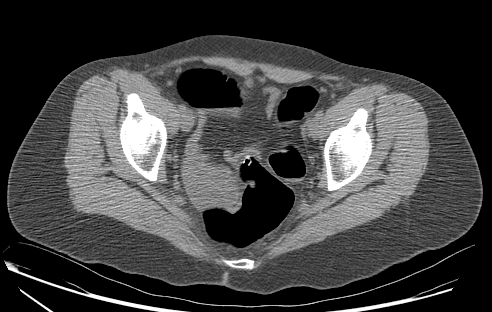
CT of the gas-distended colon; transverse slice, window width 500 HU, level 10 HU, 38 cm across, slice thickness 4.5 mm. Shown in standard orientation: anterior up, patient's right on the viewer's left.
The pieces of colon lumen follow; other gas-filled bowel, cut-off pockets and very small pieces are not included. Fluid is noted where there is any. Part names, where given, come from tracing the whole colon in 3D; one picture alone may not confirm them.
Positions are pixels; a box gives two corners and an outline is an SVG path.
Position: supine (lying on the back), as the fluid layers on the back side.
The slice lies about 11 cm below the iliac crests. 4 separate pieces of colon lumen.
| Part | Side | Place | Width | Content |
| --- | --- | --- | --- | --- |
| cecum | near the midline | x1=180 y1=70 x2=236 y2=116 | 2.8 cm | about 15% fluid, untagged (20 HU), up to 9 mm deep, fluid at x1=205 y1=106 x2=234 y2=116 |
| rectum near the sigmoid colon | near the midline | outline M252 159L291 191L293 199L285 215L274 227L239 244L233 239L212 235L207 227L206 215L213 210L235 215L243 209L244 193L258 188L255 177L243 171L244 164L248 168L252 165Z | 3.2 cm | gas |
| sigmoid colon | on the patient's left | x1=270 y1=153 x2=304 y2=176 | 1.8 cm | gas |
| sigmoid colon | on the patient's left | x1=279 y1=88 x2=316 y2=119 | 1.8 cm | gas |
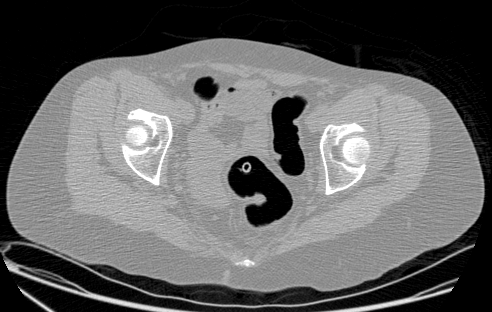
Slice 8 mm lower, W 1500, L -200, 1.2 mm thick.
The open lumen of the colon shows in 3 places.
| Part | Side | Place | Width |
| --- | --- | --- | --- |
| cecum | near the midline | x1=195 y1=77 x2=216 y2=97 | 1.3 cm |
| rectum | near the midline | outline M249 156L258 159L283 184L291 199L289 209L279 218L257 225L248 219L246 208L251 205L260 207L267 201V197L259 191L242 196L229 182V172L234 163Z | 2.8 cm |
| sigmoid colon | on the patient's left | x1=272 y1=97 x2=304 y2=174 | 1.8 cm |
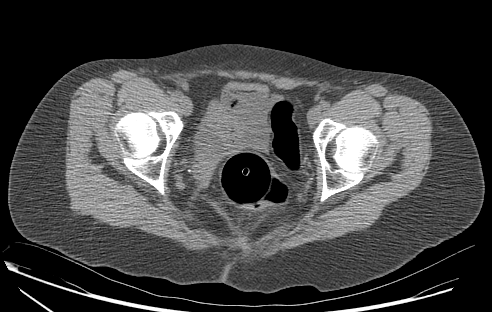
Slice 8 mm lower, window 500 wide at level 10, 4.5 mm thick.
3 separate pieces of colon lumen.
| Part | Side | Place | Width |
| --- | --- | --- | --- |
| rectum | near the midline | x1=223 y1=154 x2=268 y2=201 | 3.5 cm |
| rectum | - | x1=270 y1=180 x2=285 y2=201 | 1.1 cm |
| sigmoid colon | on the patient's left | x1=272 y1=103 x2=297 y2=167 | 1.8 cm |